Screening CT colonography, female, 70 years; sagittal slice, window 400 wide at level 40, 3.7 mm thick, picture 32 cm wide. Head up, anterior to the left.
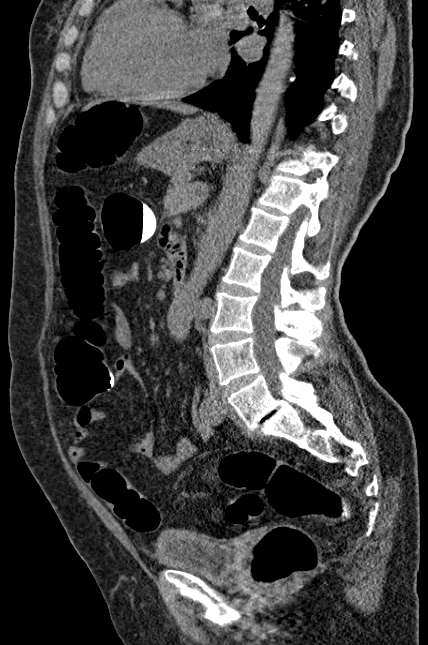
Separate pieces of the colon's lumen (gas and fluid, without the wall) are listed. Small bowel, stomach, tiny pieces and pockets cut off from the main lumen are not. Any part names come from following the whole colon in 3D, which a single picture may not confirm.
In pixels: boxes by their left, top, right and bottom edges, outlines as x,y pairs in turn, points as (x, y).
Position: supine, as the fluid layers on the posterior side.
The plane lies 2 cm left of the midline. Colon lumen: 10 pieces.
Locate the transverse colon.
(l=54, t=192, r=101, b=316), 2.6 cm wide, gas only; (l=56, t=338, r=109, b=401), 3.2 cm wide, gas-filled; some tagged residue lies along the wall; outline (107,103,123,106,131,125,133,120,130,111,136,111,141,121,139,129,133,131,120,152,112,152,113,159,105,162,99,159,99,163,94,165,83,162,73,169,64,167,60,158,70,157,59,146,64,132,69,128,77,131,76,121,82,114,88,114,91,109), 3.5 cm wide, filled with gas; outline (84,323,89,323,96,326,101,333,101,337,103,339,103,342,101,344,92,342,78,333,78,326), 1.2 cm wide, gas-filled, no fluid; (l=103, t=194, r=155, b=244), 3.2 cm wide, about 20% fluid, tagged (990 HU), up to 13 mm deep, fluid at (l=139, t=205, r=155, b=241).
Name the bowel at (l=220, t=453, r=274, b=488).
Sigmoid colon, 2.4 cm wide, gas-filled, no fluid.
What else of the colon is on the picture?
Sigmoid colon, outline (102,470,113,470,123,481,125,493,134,492,139,500,147,501,156,510,158,522,153,528,140,529,130,525,126,516,121,516,115,511,117,506,115,500,107,499,97,493,92,481), 2.1 cm wide, filled with gas.
Sigmoid colon, outline (249,495,252,495,259,500,261,509,256,513,251,513,250,511,244,509,244,519,242,521,238,522,231,520,227,513,228,509,244,496), 1.2 cm wide, no fluid.
Rectum, (l=254, t=529, r=314, b=579), 3.1 cm wide, no fluid.
Rectosigmoid region, outline (282,466,327,492,334,506,326,510,314,510,294,515,278,509,268,489), 3.0 cm wide, no fluid.